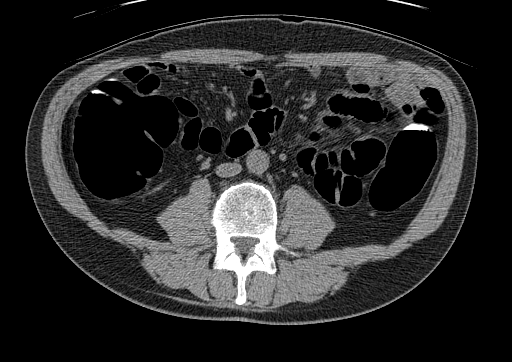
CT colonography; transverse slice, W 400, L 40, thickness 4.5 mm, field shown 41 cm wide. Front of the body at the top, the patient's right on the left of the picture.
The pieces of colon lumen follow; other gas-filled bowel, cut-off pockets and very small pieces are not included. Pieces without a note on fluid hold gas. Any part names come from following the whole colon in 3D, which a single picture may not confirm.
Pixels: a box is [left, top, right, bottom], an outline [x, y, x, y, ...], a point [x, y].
Patient prone (lying on the front): fluid settles along the anterior wall.
Height: about 3 cm above the iliac crests. Colon lumen: 2 pieces.
1. Stretch from the ascending colon to the cecum, on the patient's right: [74, 83, 176, 197]; 5.6 cm wide.
2. Descending colon, on the patient's left: outline [411, 125, 427, 129, 426, 133, 435, 147, 433, 162, 414, 194, 395, 207, 380, 208, 371, 200, 372, 185, 380, 171, 388, 166, 387, 157, 394, 140, 405, 127]; 3.6 cm wide; 5% of it is fluid, contrast-tagged, about 650 HU, up to 6 mm deep, fluid at [403, 125, 427, 132].